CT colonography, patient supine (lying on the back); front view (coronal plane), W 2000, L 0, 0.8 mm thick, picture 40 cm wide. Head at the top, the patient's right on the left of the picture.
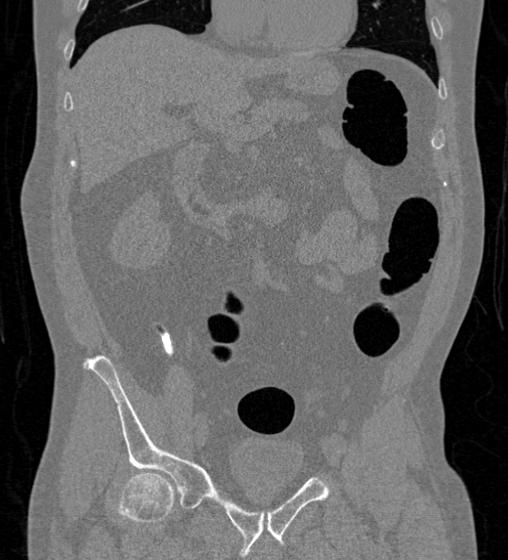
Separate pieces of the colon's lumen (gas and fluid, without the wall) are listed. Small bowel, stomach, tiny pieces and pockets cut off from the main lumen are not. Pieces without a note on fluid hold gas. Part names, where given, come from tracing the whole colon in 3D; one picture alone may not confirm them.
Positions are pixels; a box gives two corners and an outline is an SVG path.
Colon lumen: 7 pieces.
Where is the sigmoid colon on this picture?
Near the midline, x1=208 y1=314 x2=238 y2=342, 1.9 cm wide; near the midline, x1=214 y1=347 x2=229 y2=358, 0.8 cm wide; near the midline, x1=226 y1=295 x2=241 y2=311, 0.9 cm wide.
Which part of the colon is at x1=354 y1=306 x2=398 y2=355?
Sigmoid-descending junction, 3.3 cm wide.
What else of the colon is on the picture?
Upper rectum or lowest sigmoid colon, near the midline, x1=238 y1=387 x2=294 y2=433, 3.5 cm wide.
Descending colon, on the patient's left, x1=343 y1=70 x2=406 y2=165, 4.3 cm wide.
Descending colon, on the patient's left, x1=381 y1=198 x2=438 y2=294, 3.8 cm wide.